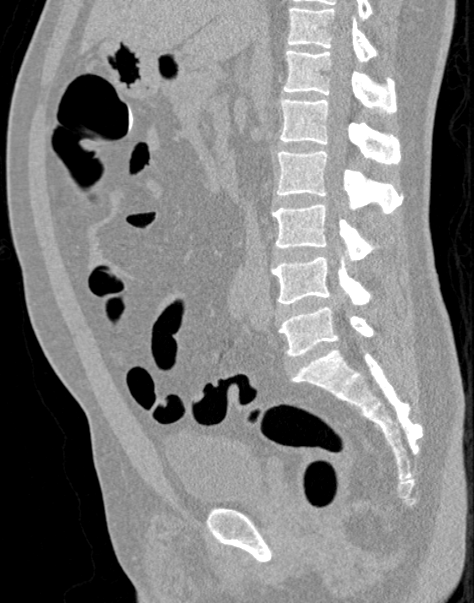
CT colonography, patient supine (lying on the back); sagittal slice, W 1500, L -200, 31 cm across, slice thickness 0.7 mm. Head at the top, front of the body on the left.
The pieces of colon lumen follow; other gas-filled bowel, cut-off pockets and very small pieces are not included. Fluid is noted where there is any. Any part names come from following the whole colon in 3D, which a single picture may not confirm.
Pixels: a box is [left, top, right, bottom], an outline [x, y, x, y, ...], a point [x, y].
The plane lies in the midline. The open lumen of the colon shows in 4 places.
1. Transverse colon: outline [85, 75, 101, 77, 114, 89, 127, 110, 127, 129, 124, 135, 110, 139, 82, 127, 86, 135, 77, 144, 83, 151, 93, 152, 92, 158, 101, 165, 99, 177, 83, 187, 54, 149, 52, 138, 58, 126, 63, 125, 58, 112, 65, 92, 77, 77]; 3.3 cm wide; gas-filled; some tagged residue lies along the wall.
2. Rectosigmoid region: outline [237, 375, 244, 375, 250, 388, 255, 391, 252, 399, 241, 403, 239, 385, 233, 381, 227, 386, 225, 391, 225, 413, 220, 421, 209, 424, 197, 421, 194, 416, 193, 406, 205, 396, 204, 389, 206, 385, 210, 384, 213, 387, 217, 387, 220, 384, 220, 380, 227, 380]; 1.8 cm wide.
3. Rectum: outline [279, 406, 301, 409, 318, 418, 339, 439, 339, 450, 326, 449, 320, 445, 282, 444, 267, 437, 262, 430, 263, 419, 270, 409]; 2.5 cm wide.
4. Rectum: [305, 462, 335, 505]; 2.0 cm wide.